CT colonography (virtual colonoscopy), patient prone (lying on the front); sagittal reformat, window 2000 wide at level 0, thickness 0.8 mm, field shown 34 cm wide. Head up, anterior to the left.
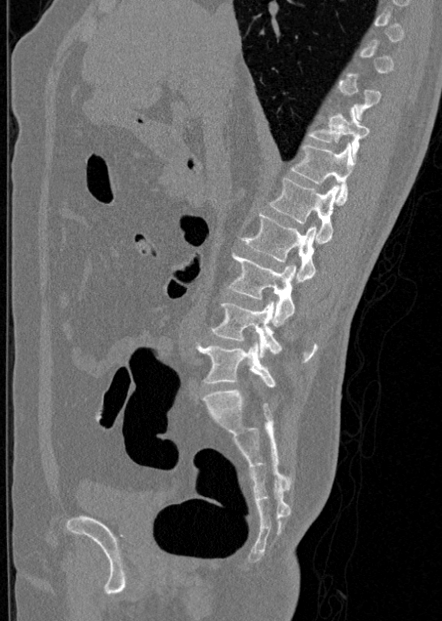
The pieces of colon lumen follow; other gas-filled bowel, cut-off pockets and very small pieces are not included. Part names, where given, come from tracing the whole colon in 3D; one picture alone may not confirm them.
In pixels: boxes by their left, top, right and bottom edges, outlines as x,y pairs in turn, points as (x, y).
The plane lies 2 cm right of the midline. Colon lumen: 3 pieces.
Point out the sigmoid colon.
(l=123, t=348, r=179, b=468), 3.2 cm wide, no fluid.
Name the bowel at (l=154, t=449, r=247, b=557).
Rectum near the sigmoid colon, 4.3 cm wide, filled with gas.
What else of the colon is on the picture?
Transverse colon, (l=85, t=155, r=112, b=202), 1.7 cm wide, filled with gas.